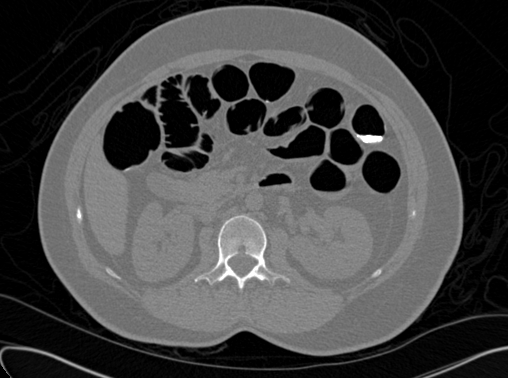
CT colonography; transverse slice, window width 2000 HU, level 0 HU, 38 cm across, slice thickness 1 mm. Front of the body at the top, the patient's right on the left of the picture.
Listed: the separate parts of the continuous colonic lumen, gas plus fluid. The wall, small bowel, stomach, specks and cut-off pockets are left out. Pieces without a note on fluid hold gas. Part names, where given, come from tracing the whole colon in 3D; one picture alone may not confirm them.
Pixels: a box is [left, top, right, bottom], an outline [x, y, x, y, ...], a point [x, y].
The fluid lies against the posterior wall of the bowel, so the patient is supine (face up).
Level: about 7 cm above the iliac crests. 4 separate pieces of colon lumen.
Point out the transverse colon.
Near the midline, [249, 63, 294, 100], 2.6 cm wide; on the patient's left, [352, 105, 383, 142], 2.1 cm wide, about 20% fluid, contrast-tagged, about 1960 HU, up to 7 mm deep, fluid at [357, 133, 381, 142].
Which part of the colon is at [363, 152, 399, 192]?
Descending colon, 2.6 cm wide.
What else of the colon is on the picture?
Ascending colon, on the patient's right, [104, 102, 159, 169], 3.6 cm wide.
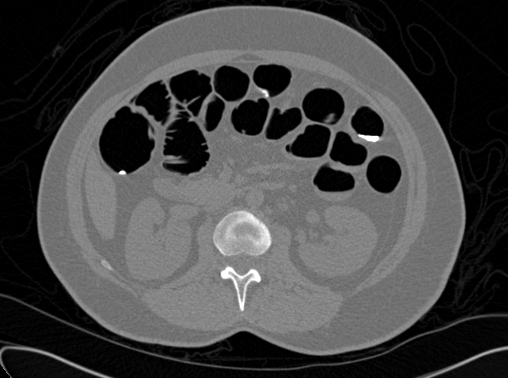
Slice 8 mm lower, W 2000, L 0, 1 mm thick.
The open lumen of the colon shows in 4 places.
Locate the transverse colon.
Near the midline, [254, 65, 290, 95], 1.9 cm wide, gas, with bright residue at its wall; on the patient's left, [352, 107, 382, 141], 2.0 cm wide, about 15% fluid, tagged bright, near 1930 HU, up to 7 mm deep, fluid at [358, 133, 380, 141].
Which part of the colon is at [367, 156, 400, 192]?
Descending colon, 2.4 cm wide.
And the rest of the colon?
Ascending colon, on the patient's right, [100, 107, 153, 172], 3.7 cm wide.
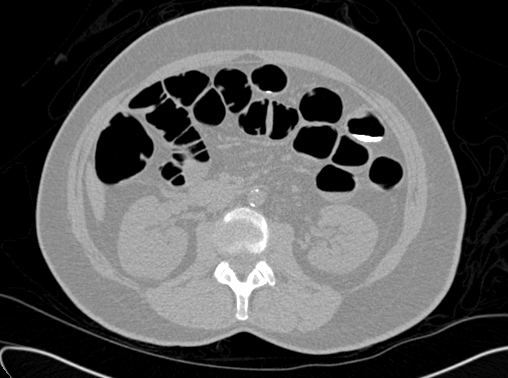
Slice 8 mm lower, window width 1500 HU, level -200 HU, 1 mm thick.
Colon lumen: 4 pieces.
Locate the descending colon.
On the patient's left, [369, 157, 401, 188], 1.9 cm wide.
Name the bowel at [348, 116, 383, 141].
Transverse colon, 1.8 cm wide, fluid fills about 25%, tagged (1820 HU), up to 7 mm deep, fluid at [354, 133, 381, 141].
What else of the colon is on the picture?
Ascending colon, on the patient's right, [96, 113, 152, 183], 3.2 cm wide.
Transverse colon, near the midline, [252, 65, 285, 91], 1.9 cm wide.